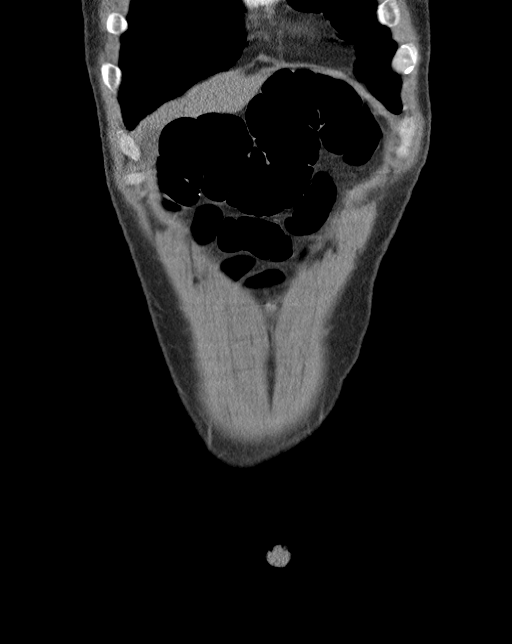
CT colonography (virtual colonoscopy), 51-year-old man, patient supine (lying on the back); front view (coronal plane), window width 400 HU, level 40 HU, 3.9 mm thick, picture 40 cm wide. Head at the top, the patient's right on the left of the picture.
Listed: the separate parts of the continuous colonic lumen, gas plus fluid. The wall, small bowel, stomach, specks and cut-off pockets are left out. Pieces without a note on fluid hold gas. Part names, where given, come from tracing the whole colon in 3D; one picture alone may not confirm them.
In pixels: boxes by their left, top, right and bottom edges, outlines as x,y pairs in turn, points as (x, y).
The open lumen of the colon shows in one place.
1. Transverse colon running into the right colic (hepatic) flexure, across the midline: outline (281,71,308,72,315,81,321,76,347,86,378,130,370,154,361,162,348,161,352,142,341,153,330,150,321,134,328,120,322,122,317,105,317,127,305,124,317,134,317,156,305,163,311,168,308,183,290,206,271,214,244,212,228,202,230,187,220,200,204,193,205,172,199,186,179,174,197,190,192,202,166,193,161,137,181,119,194,120,198,129,205,115,238,118,251,140,245,158,255,148,266,166,272,164,249,127,247,111,258,95,270,97,263,87); 4.4 cm wide.